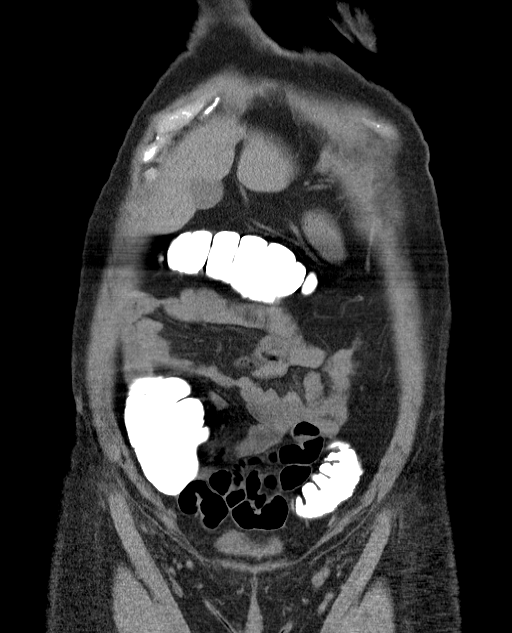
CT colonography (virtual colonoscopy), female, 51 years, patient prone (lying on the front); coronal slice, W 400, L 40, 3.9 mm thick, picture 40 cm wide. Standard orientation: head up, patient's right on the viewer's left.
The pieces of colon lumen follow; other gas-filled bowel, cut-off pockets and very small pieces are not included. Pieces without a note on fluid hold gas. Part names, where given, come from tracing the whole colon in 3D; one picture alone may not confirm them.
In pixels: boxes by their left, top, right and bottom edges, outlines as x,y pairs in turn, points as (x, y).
3 separate pieces of colon lumen.
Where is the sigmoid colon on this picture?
On the patient's left, outline (334,441,343,441,349,446,355,453,362,472,358,475,351,493,331,510,315,517,303,516,296,511,295,502,307,498,303,492,305,484,315,482,316,476,322,473,322,464,334,465,340,461,329,459,341,450,331,446), 2.7 cm wide, filled with fluid, tagged (1020 HU).
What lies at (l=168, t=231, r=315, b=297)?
Transverse colon near the hepatic flexure, 4.3 cm wide, fluid-filled, almost no gas, contrast-tagged, about 1040 HU.
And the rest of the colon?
Cecum, on the patient's right, (l=126, t=378, r=207, b=494), 5.4 cm wide, filled with fluid, contrast-tagged, about 1160 HU.